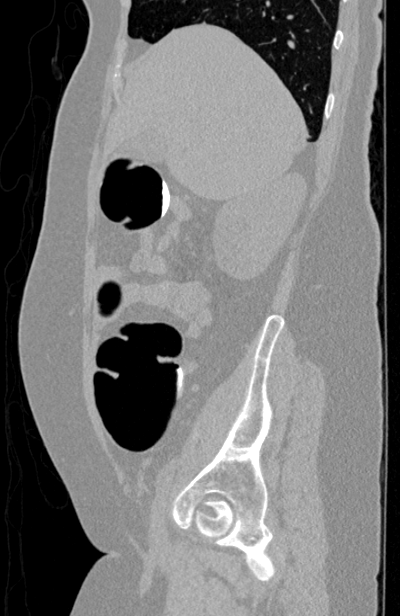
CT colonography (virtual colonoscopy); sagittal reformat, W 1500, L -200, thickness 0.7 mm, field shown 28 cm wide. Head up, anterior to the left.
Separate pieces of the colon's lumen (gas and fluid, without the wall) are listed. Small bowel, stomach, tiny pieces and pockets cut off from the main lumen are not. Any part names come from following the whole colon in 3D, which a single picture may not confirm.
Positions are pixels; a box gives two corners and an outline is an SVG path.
Position: supine, as the fluid layers on the posterior side.
The plane lies 7 cm right of the midline. Colon lumen: 3 pieces.
1. Loop of colon: x1=94 y1=323 x2=182 y2=451; 4.9 cm wide; a little fluid, tagged (510 HU), up to 6 mm deep, fluid at x1=175 y1=367 x2=182 y2=397.
2. Loop of colon: x1=98 y1=283 x2=119 y2=313; 1.5 cm wide; gas-filled, no fluid.
3. Loop of colon: x1=100 y1=160 x2=169 y2=229; 3.6 cm wide; 5% of it is fluid, tagged bright, near 1390 HU, up to 6 mm deep, fluid at x1=161 y1=182 x2=169 y2=212.